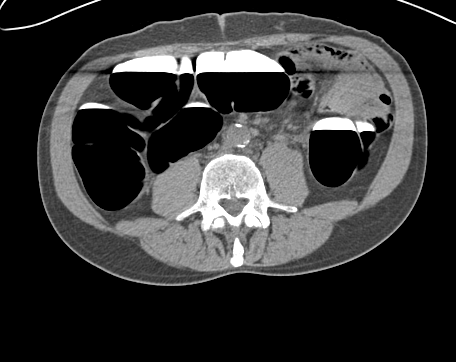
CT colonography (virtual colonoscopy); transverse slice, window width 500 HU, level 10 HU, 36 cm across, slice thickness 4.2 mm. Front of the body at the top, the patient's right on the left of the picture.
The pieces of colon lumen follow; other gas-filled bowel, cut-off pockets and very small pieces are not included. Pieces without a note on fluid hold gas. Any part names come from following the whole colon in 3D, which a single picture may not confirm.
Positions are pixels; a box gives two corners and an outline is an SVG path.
The fluid lies against the anterior wall of the bowel, so the patient is prone (lying on the front).
Level: about 2 cm above the iliac crests. 5 separate pieces of colon lumen.
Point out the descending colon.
On the patient's left, x1=310 y1=118 x2=372 y2=185, 3.7 cm wide, 20% of it is fluid, tagged (1080 HU), up to 12 mm deep, fluid at x1=313 y1=118 x2=372 y2=132.
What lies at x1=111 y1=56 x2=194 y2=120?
Transverse colon, 3.5 cm wide, about 35% fluid, tagged (800 HU), up to 16 mm deep, fluid at x1=113 y1=56 x2=194 y2=76.
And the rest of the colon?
Ascending colon near the cecum, on the patient's right, x1=73 y1=104 x2=143 y2=209, 4.4 cm wide, a little fluid, tagged bright, near 650 HU, up to 5 mm deep, fluid at x1=81 y1=104 x2=107 y2=110.
Transverse colon, on the patient's right, outline M197 103L205 105L218 115L219 128L202 146L189 150L173 161L168 159L166 166L159 171L153 169L149 160V144L153 136L189 105Z, 3.1 cm wide, under 5% fluid, contrast-tagged, about 740 HU, up to 4 mm deep, fluid at x1=191 y1=103 x2=204 y2=107.
Transverse colon, near the midline, x1=197 y1=51 x2=289 y2=112, 4.4 cm wide, 35% of it is fluid, tagged bright, near 910 HU, up to 19 mm deep, fluid at x1=197 y1=51 x2=282 y2=74.